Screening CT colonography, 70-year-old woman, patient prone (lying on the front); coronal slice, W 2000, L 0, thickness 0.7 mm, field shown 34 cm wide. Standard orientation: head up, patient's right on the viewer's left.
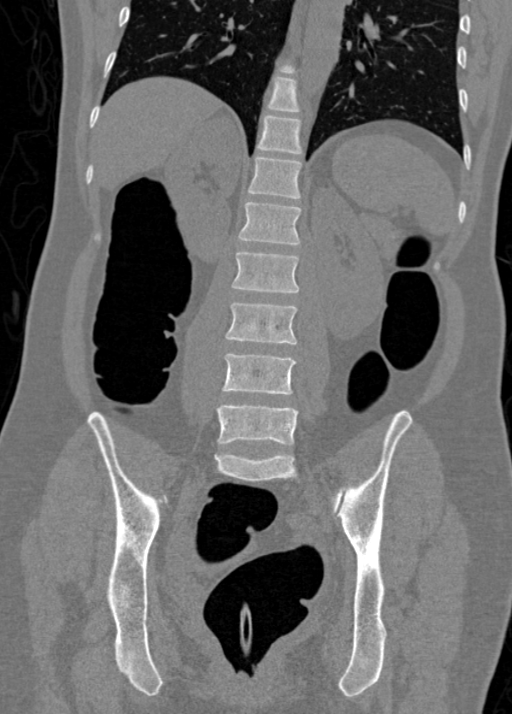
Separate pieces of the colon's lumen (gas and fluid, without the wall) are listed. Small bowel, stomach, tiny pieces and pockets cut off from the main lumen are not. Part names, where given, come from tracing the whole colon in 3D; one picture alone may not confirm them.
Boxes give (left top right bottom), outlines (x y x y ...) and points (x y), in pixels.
Colon lumen: 6 pieces.
| Part | Side | Place | Width | Content |
| --- | --- | --- | --- | --- |
| ascending colon near the hepatic flexure | on the patient's right | (94 178 190 404) | 5.5 cm | gas only |
| sigmoid colon | near the midline | (197 483 276 561) | 3.1 cm | no fluid |
| rectum | across the midline | outline (303 545 313 548 322 563 322 578 315 593 309 599 298 600 306 614 293 629 271 642 255 664 246 658 236 671 219 638 206 623 204 609 208 598 223 579 245 563) (without the non-lumen island at outline (243 601 246 601 249 604 253 621 252 647 250 655 247 657 242 656 238 638 238 615)) | 4.0 cm | gas-filled; some tagged residue lies along the wall |
| descending colon | on the patient's left | (348 352 388 411) | 2.4 cm | no fluid |
| descending colon | on the patient's left | (381 272 438 369) | 3.6 cm | gas-filled, no fluid |
| descending colon | on the patient's left | (397 237 428 266) | 1.8 cm | filled with gas |